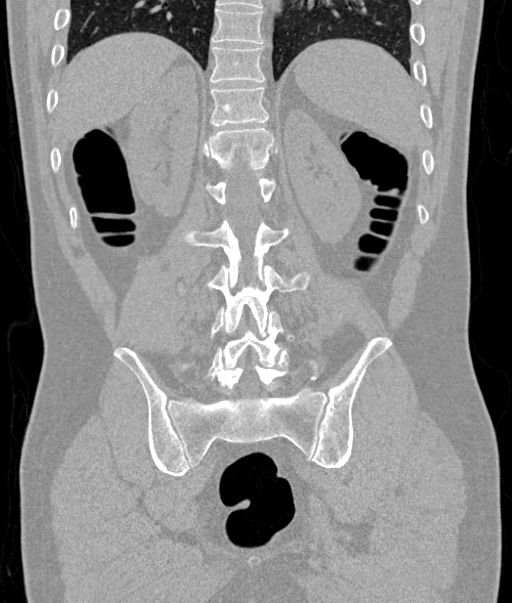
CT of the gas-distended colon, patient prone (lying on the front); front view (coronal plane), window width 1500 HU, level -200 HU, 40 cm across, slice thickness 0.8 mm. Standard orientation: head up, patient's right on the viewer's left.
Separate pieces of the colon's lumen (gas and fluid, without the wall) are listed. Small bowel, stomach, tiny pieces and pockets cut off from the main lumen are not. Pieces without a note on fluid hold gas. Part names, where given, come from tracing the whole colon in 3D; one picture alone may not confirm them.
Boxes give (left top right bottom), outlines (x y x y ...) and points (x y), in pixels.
10 separate pieces of colon lumen.
Right colic (hepatic) flexure running into the ascending colon, on the patient's right, at (73 130 134 213): 3.7 cm wide. Ascending colon, on the patient's right, at (92 217 134 231): 0.9 cm wide. Ascending colon near the cecum, on the patient's right, at (103 235 133 245): 0.9 cm wide. Rectum, near the midline, at (220 453 294 546): 3.5 cm wide. Descending colon, on the patient's left, at outline (355 132 365 133 394 148 403 157 406 162 406 183 401 192 396 186 378 189 376 183 370 178 362 178 350 163 341 145): 3.0 cm wide. Descending colon, on the patient's left, at (357 258 371 269): 0.8 cm wide. Descending colon, on the patient's left, at (359 234 385 253): 1.4 cm wide. Descending colon, on the patient's left, at (371 209 396 220): 0.8 cm wide. Descending colon, on the patient's left, at (371 221 391 234): 0.9 cm wide. Descending colon, on the patient's left, at (375 196 399 207): 0.7 cm wide.